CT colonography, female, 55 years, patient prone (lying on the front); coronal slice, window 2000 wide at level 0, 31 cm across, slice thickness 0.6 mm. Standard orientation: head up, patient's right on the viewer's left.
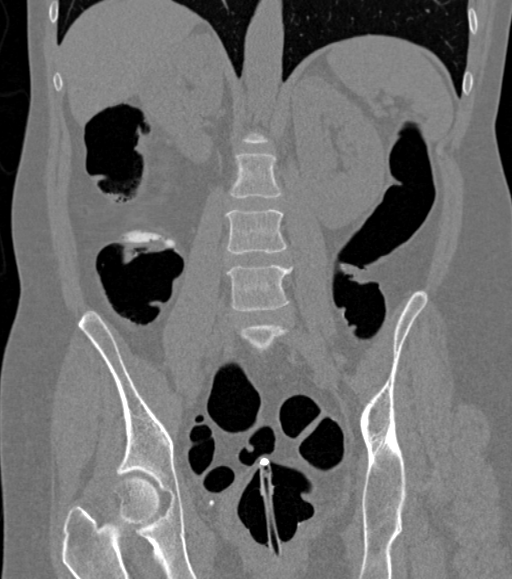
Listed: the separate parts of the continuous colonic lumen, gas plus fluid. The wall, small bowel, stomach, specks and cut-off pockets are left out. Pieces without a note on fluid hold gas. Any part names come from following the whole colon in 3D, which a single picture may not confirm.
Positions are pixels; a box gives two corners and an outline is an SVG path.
The open lumen of the colon shows in 10 places.
| Part | Side | Place | Width | Content |
| --- | --- | --- | --- | --- |
| hepatic flexure running into the ascending colon | on the patient's right | x1=85 y1=105 x2=144 y2=195 | 3.0 cm | gas |
| upper cecum or lowest ascending colon | on the patient's right | outline M111 244L120 247L124 265L141 253L167 249L182 260L181 271L172 278L167 300L147 303L158 310L151 321H132L124 311L119 313L110 301L97 269V257Z | 2.8 cm | gas |
| ascending colon near the cecum | on the patient's right | x1=120 y1=231 x2=177 y2=246 | 0.9 cm | fluid-filled, almost no gas, tagged (520 HU) |
| sigmoid colon near the rectum | near the midline | x1=208 y1=365 x2=259 y2=431 | 2.9 cm | gas |
| rectum | near the midline | outline M258 470L259 486L257 489L263 503L267 540L265 543H260L255 539L250 529L246 527L238 514L243 492Z | 1.6 cm | gas-filled; some tagged residue lies along the wall |
| rectum | - | outline M271 463L297 471L308 483L307 489L299 492V497L311 505L312 514L306 519L297 521L292 536L287 540H282L279 536L276 523L273 502L276 486L272 482Z | 1.9 cm | gas, with bright residue at its wall |
| sigmoid colon | on the patient's left | x1=280 y1=395 x2=319 y2=436 | 1.9 cm | gas |
| sigmoid colon | on the patient's left | x1=300 y1=418 x2=342 y2=468 | 2.3 cm | gas |
| sigmoid-descending junction | on the patient's left | outline M337 273H342L343 276L347 274L349 276L347 279L358 285L373 282L377 284L382 295L383 319L373 334L366 338L356 334L355 323L349 325V320L345 317L346 307L338 306L335 302L334 280Z | 2.3 cm | gas |
| descending colon | on the patient's left | outline M406 127H414L425 146L434 190L430 208L409 237L386 254L364 263L362 268L343 262L339 259L341 251L382 203L390 186L403 184L391 172L390 155Z | 2.7 cm | gas |